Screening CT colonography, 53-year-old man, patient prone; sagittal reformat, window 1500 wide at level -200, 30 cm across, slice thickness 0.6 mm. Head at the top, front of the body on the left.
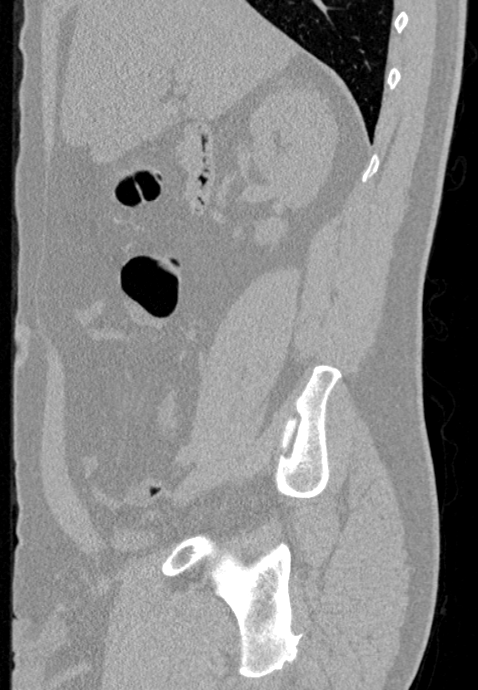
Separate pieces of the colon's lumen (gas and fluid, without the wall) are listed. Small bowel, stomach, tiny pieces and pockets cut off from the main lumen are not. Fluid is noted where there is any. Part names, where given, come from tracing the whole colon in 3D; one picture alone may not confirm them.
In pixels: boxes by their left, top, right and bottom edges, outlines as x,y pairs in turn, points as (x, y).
The plane lies 5 cm right of the midline. The open lumen of the colon shows in 2 places.
1. Transverse colon running into the hepatic flexure: outline (139,172,148,172,153,177,159,187,158,194,154,199,147,200,139,183,134,180,133,185,140,200,133,205,122,203,116,194,117,187,127,178,131,177,134,180,136,173); 1.2 cm wide.
2. Transverse colon: (l=121, t=256, r=177, b=316); 2.7 cm wide.